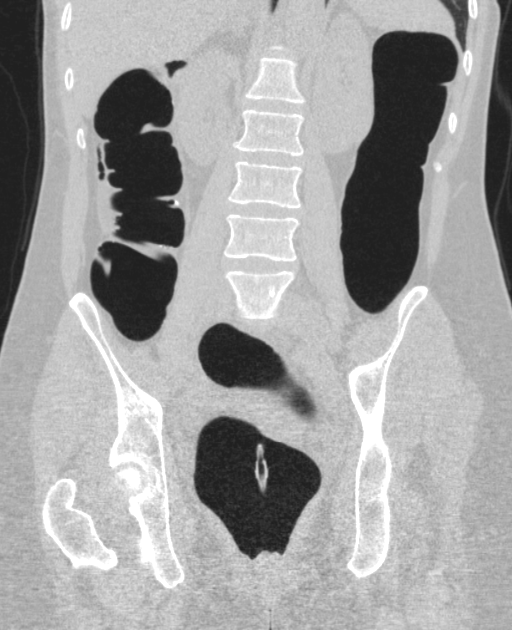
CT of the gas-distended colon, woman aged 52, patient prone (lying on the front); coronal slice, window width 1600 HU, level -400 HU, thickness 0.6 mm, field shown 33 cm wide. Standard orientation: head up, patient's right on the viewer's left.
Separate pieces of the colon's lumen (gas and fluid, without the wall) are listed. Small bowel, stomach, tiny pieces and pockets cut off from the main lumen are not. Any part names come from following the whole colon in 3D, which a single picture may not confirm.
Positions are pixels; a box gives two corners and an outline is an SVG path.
5 separate pieces of colon lumen.
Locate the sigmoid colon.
Near the midline, x1=199 y1=324 x2=283 y2=386, 3.5 cm wide, no fluid.
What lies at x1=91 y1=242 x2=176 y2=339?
Upper cecum or lowest ascending colon, 4.1 cm wide, gas-filled, no fluid.
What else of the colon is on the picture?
Hepatic flexure running into the ascending colon, on the patient's right, x1=95 y1=70 x2=183 y2=246, 4.0 cm wide, gas only.
Rectum, across the midline, outline M220 417L254 427L261 436L301 452L318 469L317 488L292 524L283 549L269 551L257 547L255 556L250 557L240 549L215 510L199 496L195 476L201 432Z (without the non-lumen island at outline M260 441L265 444L264 457L267 461V465L270 467L267 482L268 487L265 493L267 496L266 497L263 496L258 490L253 472L255 460L254 448L256 443Z), 3.8 cm wide, gas only.
Descending colon running into the left colic (splenic) flexure, on the patient's left, outline M389 32L443 36L453 46L456 65L451 79L439 83L445 88L443 109L427 143L424 162L419 166L422 183L412 268L389 302L369 312L356 302L347 287L341 248L342 208L358 151L375 117L374 46Z, 4.9 cm wide, filled with gas.